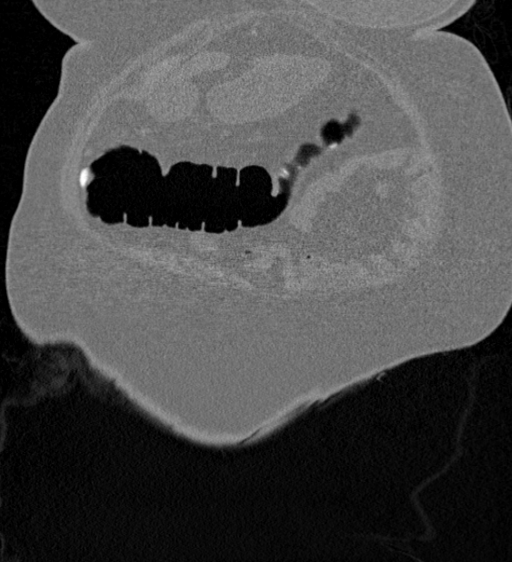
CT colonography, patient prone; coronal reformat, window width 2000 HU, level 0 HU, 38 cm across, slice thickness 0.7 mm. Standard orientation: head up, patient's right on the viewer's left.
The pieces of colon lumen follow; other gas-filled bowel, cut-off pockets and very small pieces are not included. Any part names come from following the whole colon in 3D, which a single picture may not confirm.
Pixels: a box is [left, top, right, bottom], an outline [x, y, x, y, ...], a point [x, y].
2 separate pieces of colon lumen.
Colon, across the midline, at [87, 147, 288, 232]: 4.6 cm wide, gas, with bright residue at its wall. Colon, on the patient's left, at outline [330, 122, 336, 122, 342, 126, 347, 123, 346, 124, 350, 126, 347, 128, 349, 131, 343, 131, 343, 134, 339, 140, 333, 140, 331, 138, 328, 141, 323, 135, 323, 131, 325, 126]: 1.2 cm wide, gas only.